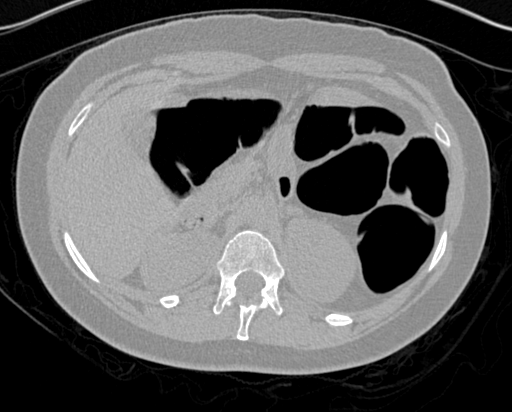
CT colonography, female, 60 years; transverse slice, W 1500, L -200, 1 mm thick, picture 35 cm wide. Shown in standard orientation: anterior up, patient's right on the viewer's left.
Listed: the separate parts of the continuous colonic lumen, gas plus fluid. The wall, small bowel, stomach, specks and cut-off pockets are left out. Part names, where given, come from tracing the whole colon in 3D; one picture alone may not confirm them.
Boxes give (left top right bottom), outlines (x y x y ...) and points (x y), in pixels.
Patient prone (face down): fluid settles along the front wall.
Height: about 14 cm above the iliac crests. Colon lumen: 5 pieces.
1. Colonic loop, on the patient's right: outline (215 89 255 90 270 95 279 109 273 122 262 128 256 142 243 145 238 136 234 152 199 184 194 184 190 169 176 160 176 167 189 184 187 191 179 194 161 178 150 159 162 109 158 106 178 94 185 95 189 102 193 96); 5.0 cm wide; about 10% fluid, untagged (10 HU), up to 8 mm deep, fluid at (190 89 272 100) and (158 94 188 108).
2. Colonic loop, on the patient's left: outline (332 86 353 90 375 102 377 107 402 121 403 131 396 134 373 127 369 132 358 133 356 108 351 107 347 118 349 140 322 156 310 160 301 158 295 151 295 136 308 106 306 103 318 90); 3.3 cm wide; fluid fills about 25%, not tagged, about 50 HU, up to 15 mm deep, fluid at (306 86 378 107).
3. Colonic loop, on the patient's left: (297 142 387 214); 4.2 cm wide; filled with gas.
4. Colonic loop, on the patient's left: (358 205 434 292); 4.5 cm wide; gas-filled, no fluid.
5. Colonic loop, on the patient's left: (390 138 448 216); 3.2 cm wide; gas only.
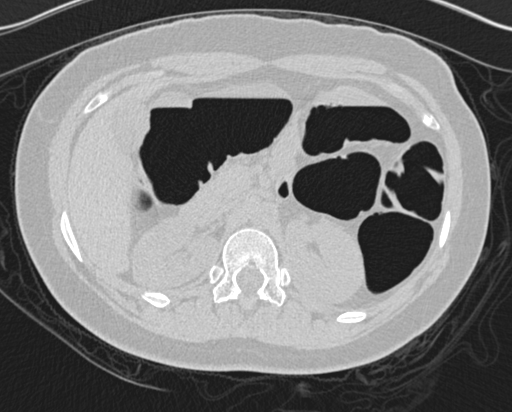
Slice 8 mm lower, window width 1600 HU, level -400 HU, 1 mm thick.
Colon lumen: 5 pieces.
1. Colonic loop, on the patient's right: outline (263 83 284 89 291 105 286 122 271 142 253 152 228 153 216 169 208 160 208 179 198 179 198 188 186 201 176 204 159 199 140 155 151 128 152 102 165 95 191 96 195 100 208 89); 4.9 cm wide; 15% of it is fluid, untagged (10 HU), up to 12 mm deep, fluid at (199 83 289 100) and (150 95 193 110).
2. Colonic loop, on the patient's left: (293 153 379 219); 3.9 cm wide; gas-filled, no fluid.
3. Colonic loop, on the patient's left: outline (342 85 358 87 381 99 385 107 406 122 408 137 399 142 345 137 334 151 306 152 303 141 314 100); 3.6 cm wide; about 25% fluid, not tagged, about 40 HU, up to 16 mm deep, fluid at (312 85 385 108).
4. Colonic loop, on the patient's left: (358 212 432 292); 4.3 cm wide; filled with gas.
5. Colonic loop, on the patient's left: outline (420 142 433 145 441 159 442 171 429 166 423 167 439 185 442 184 440 210 433 219 405 208 395 191 385 182 388 172 399 178 405 172 403 155); 2.8 cm wide; filled with gas.
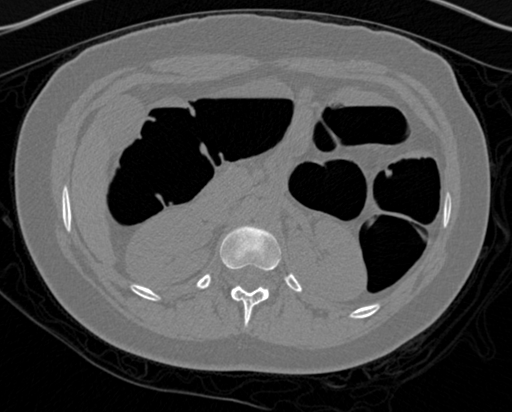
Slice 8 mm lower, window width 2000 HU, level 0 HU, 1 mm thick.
Colon lumen: 6 pieces.
1. Colonic loop, on the patient's right: outline (259 79 283 82 293 93 289 123 273 146 231 161 219 151 217 165 200 141 198 150 213 173 196 194 180 203 169 200 167 205 162 195 155 192 162 208 133 224 121 223 113 216 108 204 110 185 121 167 123 152 142 138 146 121 156 121 149 113 157 101 180 99 195 117 196 110 190 102 199 100 201 92 238 87); 4.8 cm wide; 10% of it is fluid, untagged (20 HU), up to 15 mm deep, fluid at (199 79 293 100) and (154 97 186 108).
2. Colonic loop, on the patient's left: (289 160 365 220); 3.5 cm wide; filled with gas.
3. Colonic loop, on the patient's left: outline (319 122 321 123 334 144 334 147 330 150 322 150 315 143 314 131 317 123); 1.1 cm wide; filled with gas.
4. Colonic loop, on the patient's left: (322 87 406 144); 3.8 cm wide; 25% of it is fluid, untagged (40 HU), up to 16 mm deep, fluid at (329 87 393 109).
5. Colonic loop, on the patient's left: (359 215 425 292); 3.9 cm wide; no fluid.
6. Colonic loop, on the patient's left: (373 158 439 223); 3.5 cm wide; no fluid.